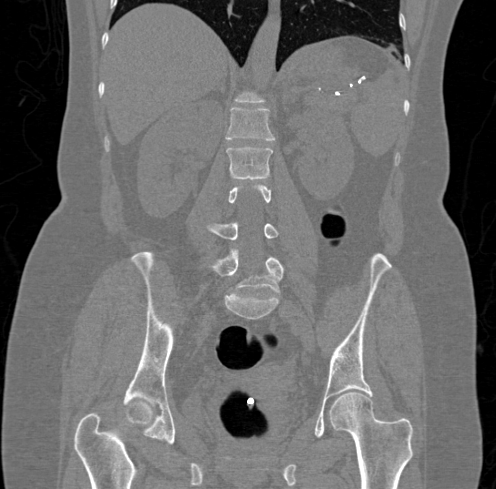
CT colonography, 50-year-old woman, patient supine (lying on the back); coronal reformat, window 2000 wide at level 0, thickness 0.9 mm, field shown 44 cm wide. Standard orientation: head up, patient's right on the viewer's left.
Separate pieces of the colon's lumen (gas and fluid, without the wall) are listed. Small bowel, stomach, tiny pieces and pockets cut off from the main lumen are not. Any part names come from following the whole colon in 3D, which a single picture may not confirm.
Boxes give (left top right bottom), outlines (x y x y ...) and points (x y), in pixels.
Colon lumen: 3 pieces.
Upper rectum or lowest sigmoid colon, near the midline, at (217 326 261 369): 2.7 cm wide, no fluid. Rectum, near the midline, at (221 392 265 436): 2.6 cm wide, gas-filled; some tagged residue lies along the wall. Descending colon, on the patient's left, at (321 214 344 237): 1.9 cm wide, filled with gas.